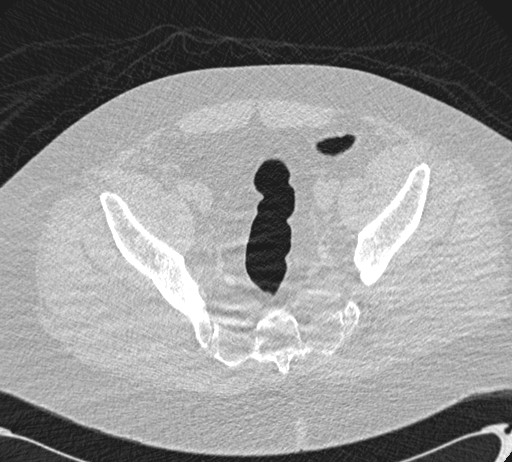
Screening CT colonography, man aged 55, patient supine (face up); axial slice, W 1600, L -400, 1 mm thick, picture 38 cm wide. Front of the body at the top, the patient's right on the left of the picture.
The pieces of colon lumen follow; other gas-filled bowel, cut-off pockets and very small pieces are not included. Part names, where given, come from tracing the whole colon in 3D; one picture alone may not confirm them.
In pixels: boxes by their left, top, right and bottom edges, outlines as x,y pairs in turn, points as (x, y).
Level: about 10 cm below the top of the iliac crests. 2 separate pieces of colon lumen.
1. Rectum near the sigmoid colon, near the midline: (l=246, t=160, r=293, b=292); 3.0 cm wide; no fluid.
2. Sigmoid colon, on the patient's left: outline (346,135,352,136,353,141,348,147,344,148,343,150,341,149,334,153,322,152,317,145,318,143,323,142,325,140,334,139,337,137,342,138); 1.1 cm wide; no fluid.